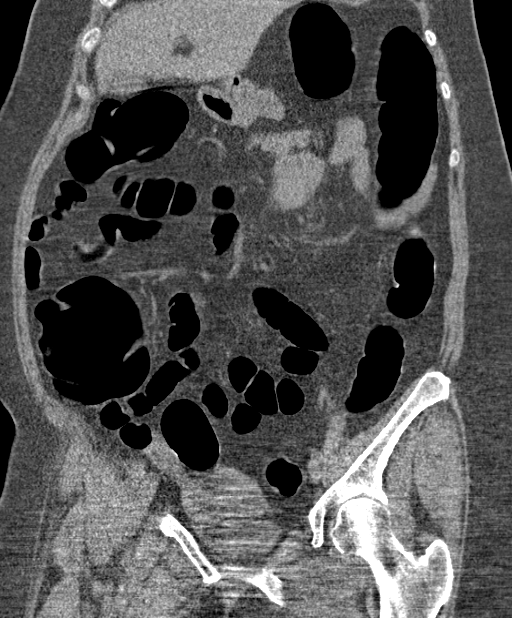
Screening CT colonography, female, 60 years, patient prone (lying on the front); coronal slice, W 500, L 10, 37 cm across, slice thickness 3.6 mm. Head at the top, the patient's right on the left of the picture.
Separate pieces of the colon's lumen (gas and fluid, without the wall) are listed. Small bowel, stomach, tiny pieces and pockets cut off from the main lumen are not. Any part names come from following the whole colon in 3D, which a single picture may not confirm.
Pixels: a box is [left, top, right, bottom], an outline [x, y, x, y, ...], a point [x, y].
Colon lumen: 12 pieces.
1. Colonic loop, on the patient's right: outline [85, 278, 99, 278, 113, 285, 134, 308, 136, 327, 120, 363, 126, 364, 142, 351, 148, 358, 147, 371, 133, 391, 106, 396, 98, 402, 84, 401, 57, 386, 62, 383, 87, 387, 72, 375, 50, 370, 47, 363, 63, 355, 48, 339, 44, 323, 36, 314, 44, 302, 53, 304, 57, 314, 75, 310, 76, 304, 59, 295]; 4.9 cm wide; no fluid.
2. Colonic loop, on the patient's right: outline [153, 93, 169, 94, 182, 102, 187, 114, 182, 129, 127, 153, 125, 159, 113, 162, 94, 177, 77, 177, 67, 155, 72, 144, 84, 135, 92, 131, 111, 161, 119, 153, 113, 135, 95, 125, 101, 105, 108, 100, 118, 104, 107, 113, 112, 121, 125, 104]; 3.4 cm wide; filled with gas.
3. Colonic loop, on the patient's right: [123, 186, 136, 203]; 0.7 cm wide; filled with gas.
4. Colonic loop, on the patient's right: [138, 181, 172, 215]; 2.0 cm wide; gas only.
5. Colonic loop, on the patient's right: [162, 401, 217, 467]; 3.2 cm wide; gas only.
6. Colonic loop, on the patient's right: [173, 186, 193, 211]; 1.3 cm wide; no fluid.
7. Colonic loop, on the patient's right: [217, 192, 230, 204]; 0.8 cm wide; gas-filled, no fluid.
8. Colonic loop, near the midline: outline [280, 460, 290, 467, 294, 466, 299, 473, 299, 482, 293, 489, 293, 492, 288, 495, 284, 494, 281, 491, 277, 483, 271, 483, 267, 476, 268, 470, 271, 465, 279, 462]; 1.7 cm wide; filled with gas.
9. Colonic loop, near the midline: [291, 6, 351, 97]; 4.0 cm wide; gas-filled, no fluid.
10. Colonic loop, on the patient's left: outline [383, 328, 398, 336, 402, 348, 398, 373, 392, 388, 385, 397, 373, 404, 350, 407, 348, 403, 352, 400, 359, 365, 367, 356, 366, 348, 370, 337]; 2.7 cm wide; no fluid.
11. Colonic loop, on the patient's left: [378, 30, 436, 200]; 3.9 cm wide; filled with gas.
12. Colonic loop, on the patient's left: [389, 242, 432, 316]; 2.6 cm wide; no fluid.